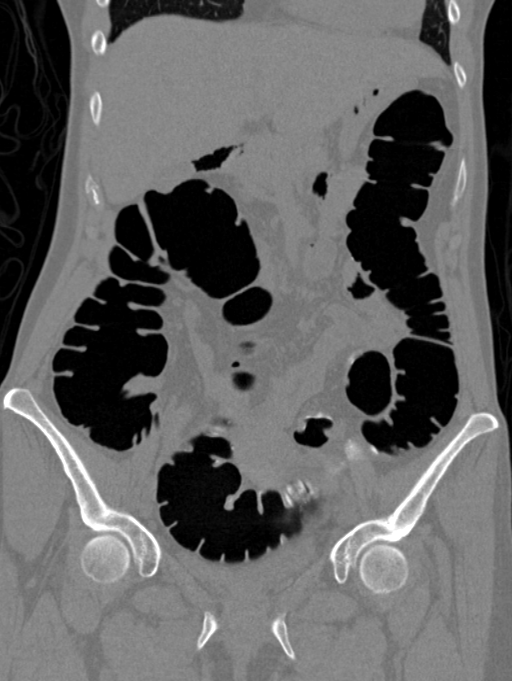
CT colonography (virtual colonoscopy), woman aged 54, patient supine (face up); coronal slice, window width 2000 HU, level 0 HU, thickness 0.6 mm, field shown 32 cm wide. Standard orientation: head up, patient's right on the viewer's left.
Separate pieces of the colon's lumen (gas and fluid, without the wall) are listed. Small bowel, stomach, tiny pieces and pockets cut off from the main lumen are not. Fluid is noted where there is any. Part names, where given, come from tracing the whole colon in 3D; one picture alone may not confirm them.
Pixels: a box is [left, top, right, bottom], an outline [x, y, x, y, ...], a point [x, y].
10 separate pieces of colon lumen.
1. Loop of colon, on the patient's right: outline [109, 278, 119, 287, 159, 289, 164, 297, 157, 305, 126, 302, 131, 310, 160, 317, 158, 328, 135, 332, 161, 335, 167, 347, 158, 374, 139, 371, 122, 384, 126, 400, 155, 396, 148, 405, 148, 431, 140, 429, 138, 443, 135, 432, 125, 449, 101, 444, 92, 439, 91, 426, 70, 422, 54, 389, 55, 377, 74, 374, 54, 370, 55, 355, 60, 349, 86, 351, 85, 344, 64, 343, 65, 335, 76, 326, 99, 330, 97, 323, 77, 322, 75, 315, 87, 298, 107, 303, 95, 293]; 3.5 cm wide.
2. Loop of colon, on the patient's right: outline [130, 205, 136, 205, 149, 236, 152, 251, 145, 262, 149, 267, 157, 267, 167, 275, 164, 282, 123, 278, 111, 268, 110, 254, 115, 246, 123, 250, 133, 262, 141, 260, 116, 238, 118, 215]; 1.9 cm wide.
3. Loop of colon, on the patient's right: outline [188, 180, 202, 180, 207, 184, 203, 190, 209, 195, 220, 189, 229, 196, 236, 210, 233, 223, 236, 227, 242, 222, 246, 224, 254, 246, 258, 261, 255, 277, 222, 297, 209, 295, 193, 282, 186, 268, 173, 268, 167, 249, 156, 238, 145, 201, 149, 191, 168, 195]; 4.5 cm wide.
4. Loop of colon, on the patient's right: outline [200, 436, 223, 438, 229, 454, 210, 453, 210, 466, 230, 463, 240, 476, 224, 498, 226, 511, 247, 490, 255, 493, 257, 511, 264, 510, 262, 497, 270, 492, 289, 508, 289, 486, 319, 492, 300, 506, 290, 532, 280, 532, 276, 544, 254, 557, 247, 548, 233, 561, 223, 552, 218, 559, 205, 557, 203, 536, 194, 549, 184, 546, 170, 531, 178, 520, 165, 524, 162, 518, 160, 508, 169, 502, 158, 501, 159, 472, 175, 465, 175, 455, 192, 453]; 3.6 cm wide; 5% of it is fluid, near 160 HU, fluid at [286, 486, 319, 504].
5. Loop of colon, near the midline: [224, 287, 271, 323]; 1.9 cm wide.
6. Loop of colon, near the midline: [235, 374, 250, 386]; 0.8 cm wide.
7. Loop of colon, on the patient's left: outline [316, 414, 331, 416, 327, 419, 330, 422, 329, 426, 323, 427, 321, 429, 322, 434, 326, 440, 320, 445, 299, 443, 295, 439, 294, 433, 303, 433, 307, 427, 306, 422, 301, 422, 302, 416]; 1.2 cm wide; 20% of it is fluid, contrast-tagged, about 250 HU, fluid at [301, 414, 331, 423].
8. Loop of colon, on the patient's left: [346, 352, 390, 414]; 2.5 cm wide.
9. Loop of colon, on the patient's left: outline [412, 91, 434, 97, 451, 135, 449, 144, 440, 139, 425, 144, 443, 153, 436, 172, 427, 174, 428, 186, 409, 184, 427, 192, 420, 216, 398, 218, 414, 231, 426, 267, 416, 277, 437, 278, 441, 295, 427, 303, 442, 302, 443, 309, 431, 314, 445, 315, 447, 327, 437, 330, 448, 332, 447, 341, 412, 332, 410, 315, 389, 299, 388, 287, 372, 282, 372, 271, 355, 260, 347, 244, 352, 231, 347, 215, 356, 209, 355, 198, 365, 183, 377, 183, 367, 170, 374, 160, 370, 145, 394, 140, 376, 135, 375, 123]; 3.4 cm wide.
10. Loop of colon, on the patient's left: outline [404, 339, 432, 342, 451, 350, 457, 376, 457, 391, 453, 394, 456, 402, 445, 424, 434, 415, 428, 418, 438, 431, 429, 433, 427, 443, 419, 447, 407, 440, 406, 448, 391, 444, 388, 452, 367, 440, 362, 429, 365, 422, 379, 424, 383, 420, 392, 427, 391, 412, 397, 409, 397, 402, 406, 400, 396, 388, 398, 375, 405, 375, 406, 371, 395, 365, 394, 356, 394, 349]; 3.2 cm wide.